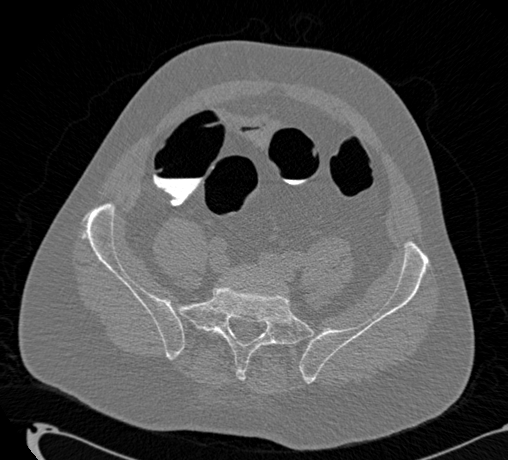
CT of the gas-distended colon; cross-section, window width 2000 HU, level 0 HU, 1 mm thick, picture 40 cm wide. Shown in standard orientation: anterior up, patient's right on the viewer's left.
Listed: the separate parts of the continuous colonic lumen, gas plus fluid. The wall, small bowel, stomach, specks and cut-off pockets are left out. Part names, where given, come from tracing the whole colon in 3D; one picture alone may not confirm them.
Boxes give (left top right bottom), outlines (x y x y ...) and points (x y), in pixels.
Position: supine, as the fluid layers on the back side.
The slice lies about 4 cm below the top of the iliac crests. 4 separate pieces of colon lumen.
| Part | Side | Place | Width | Content |
| --- | --- | --- | --- | --- |
| cecum | on the patient's right | outline (204 111 211 111 216 120 201 126 212 128 221 125 222 142 190 194 182 203 173 205 172 197 155 182 156 176 164 169 163 166 155 168 155 158 182 123) | 3.7 cm | about 20% fluid, tagged (1140 HU), up to 24 mm deep, fluid at (155 175 201 205) |
| sigmoid colon | near the midline | (205 156 257 213) | 3.3 cm | gas-filled, no fluid |
| sigmoid colon | on the patient's left | (269 128 318 178) | 3.2 cm | gas, with bright residue at its wall |
| sigmoid colon | on the patient's left | (330 137 372 195) | 2.9 cm | filled with gas |